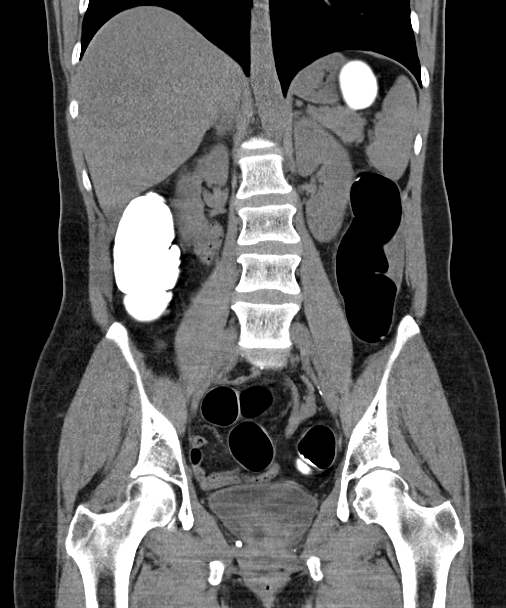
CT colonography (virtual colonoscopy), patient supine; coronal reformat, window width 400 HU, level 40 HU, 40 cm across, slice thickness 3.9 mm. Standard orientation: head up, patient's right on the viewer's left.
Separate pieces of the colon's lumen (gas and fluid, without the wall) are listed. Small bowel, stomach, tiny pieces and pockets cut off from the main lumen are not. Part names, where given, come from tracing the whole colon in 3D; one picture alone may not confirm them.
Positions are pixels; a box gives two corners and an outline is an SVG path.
7 separate pieces of colon lumen.
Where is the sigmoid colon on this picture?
On the patient's right, x1=203 y1=388 x2=236 y2=424, 2.5 cm wide, gas-filled, no fluid; near the midline, x1=230 y1=424 x2=271 y2=469, 2.8 cm wide, no fluid; near the midline, x1=241 y1=390 x2=267 y2=413, 1.7 cm wide, no fluid; on the patient's left, x1=300 y1=427 x2=333 y2=467, 2.3 cm wide, gas, with bright residue at its wall.
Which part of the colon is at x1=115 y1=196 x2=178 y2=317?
Ascending colon, 4.6 cm wide, filled with fluid, contrast-tagged, about 860 HU.
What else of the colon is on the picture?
Descending colon near the sigmoid colon, on the patient's left, x1=337 y1=174 x2=400 y2=339, 3.6 cm wide, gas only.
Descending colon running into the splenic flexure, on the patient's left, x1=342 y1=63 x2=374 y2=106, 2.4 cm wide, fluid-filled, almost no gas, tagged (940 HU).